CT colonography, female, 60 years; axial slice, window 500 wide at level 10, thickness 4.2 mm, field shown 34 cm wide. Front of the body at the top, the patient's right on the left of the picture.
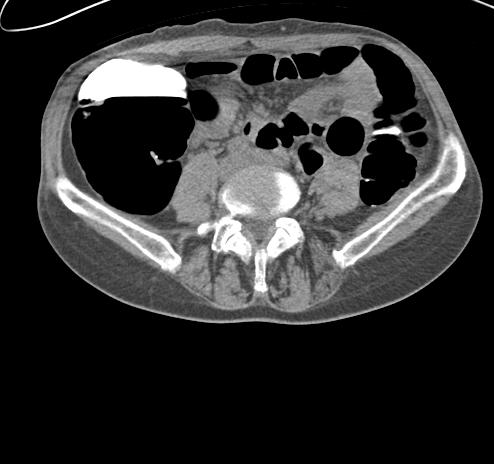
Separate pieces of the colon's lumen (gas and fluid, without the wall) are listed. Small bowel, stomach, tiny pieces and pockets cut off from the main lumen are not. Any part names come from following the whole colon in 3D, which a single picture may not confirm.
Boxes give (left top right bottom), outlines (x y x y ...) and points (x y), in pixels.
Patient prone: fluid settles along the anterior wall.
Level: about 2 cm below the top of the iliac crests. Colon lumen: 4 pieces.
1. Stretch from the ascending colon to the cecum, on the patient's right: (73 60 192 212); 5.1 cm wide; fluid fills about 25%, tagged (1260 HU), up to 29 mm deep, fluid at (80 60 184 102).
2. Junction of the sigmoid and descending colon, on the patient's left: outline (382 139 397 141 403 152 414 159 414 164 407 165 409 170 413 170 413 176 411 179 402 176 398 180 402 185 391 191 385 200 367 203 361 194 362 182 381 184 383 181 375 176 363 175 363 165 365 159 387 151 386 149 368 149 373 142); 2.0 cm wide; filled with gas.
3. Junction of the sigmoid and descending colon, on the patient's left: (375 130 398 136); 0.5 cm wide; fluid fills about 75%, contrast-tagged, about 760 HU, up to 5 mm deep, fluid at (382 130 398 136).
4. Transverse colon, on the patient's left: (407 117 422 129); 0.7 cm wide; filled with gas.